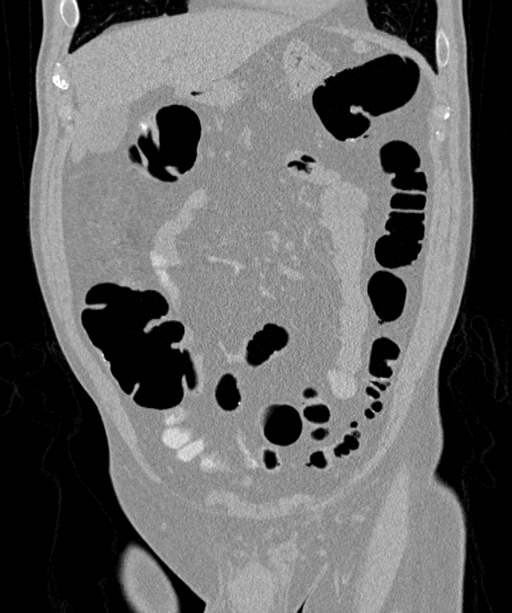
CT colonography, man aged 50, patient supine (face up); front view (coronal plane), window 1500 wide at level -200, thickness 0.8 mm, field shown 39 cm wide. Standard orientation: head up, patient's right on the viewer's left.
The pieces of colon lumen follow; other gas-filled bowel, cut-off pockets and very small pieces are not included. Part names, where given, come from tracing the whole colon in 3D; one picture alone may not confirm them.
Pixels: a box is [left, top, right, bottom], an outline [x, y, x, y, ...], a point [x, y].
The open lumen of the colon shows in 17 places.
| Part | Side | Place | Width | Content |
| --- | --- | --- | --- | --- |
| cecum near the ascending colon | on the patient's right | outline [100, 284, 133, 291, 153, 290, 161, 295, 167, 305, 166, 313, 149, 319, 142, 328, 144, 333, 165, 322, 178, 322, 183, 327, 181, 338, 169, 346, 180, 353, 186, 350, 195, 382, 189, 388, 186, 375, 181, 375, 182, 397, 176, 405, 163, 409, 139, 405, 134, 399, 140, 386, 138, 381, 130, 393, 121, 388, 112, 373, 111, 362, 95, 346, 82, 322, 84, 310, 102, 310, 108, 305, 86, 302, 88, 291] | 3.9 cm | gas only |
| ascending colon | on the patient's right | [130, 146, 140, 162] | 0.6 cm | gas only |
| hepatic flexure running into the ascending colon | on the patient's right | outline [171, 105, 181, 105, 192, 110, 198, 118, 200, 130, 192, 166, 180, 172, 177, 166, 166, 164, 164, 170, 176, 178, 162, 180, 149, 171, 149, 160, 138, 142, 141, 137, 148, 138, 149, 133, 157, 150, 160, 149, 160, 130, 156, 118, 159, 110] | 3.0 cm | gas only |
| sigmoid colon | near the midline | [216, 374, 239, 410] | 1.7 cm | filled with gas |
| sigmoid colon | near the midline | outline [266, 324, 274, 324, 275, 326, 284, 329, 287, 335, 286, 342, 284, 346, 279, 349, 274, 349, 266, 359, 259, 364, 252, 364, 247, 359, 247, 347, 249, 341, 253, 340, 256, 333, 262, 331] | 1.8 cm | filled with gas |
| sigmoid colon | near the midline | [264, 406, 301, 444] | 2.6 cm | filled with gas |
| sigmoid colon | on the patient's left | [304, 406, 329, 422] | 1.2 cm | no fluid |
| sigmoid colon | on the patient's left | [307, 452, 325, 466] | 1.0 cm | filled with gas |
| sigmoid colon | on the patient's left | [312, 429, 324, 439] | 0.6 cm | gas-filled, no fluid |
| left colic (splenic) flexure running into the transverse colon | on the patient's left | outline [385, 55, 397, 55, 404, 63, 407, 58, 416, 64, 418, 78, 413, 94, 399, 107, 375, 116, 360, 104, 351, 104, 349, 112, 354, 116, 360, 113, 368, 126, 356, 137, 335, 137, 314, 107, 315, 89, 325, 87, 330, 76] | 4.1 cm | gas-filled, no fluid |
| sigmoid colon | on the patient's left | outline [354, 433, 353, 436, 358, 442, 357, 447, 353, 449, 349, 448, 348, 453, 341, 452, 339, 456, 338, 454, 336, 454, 335, 449, 340, 444, 344, 443, 345, 436, 353, 436] | 0.9 cm | gas only |
| sigmoid colon | on the patient's left | [367, 387, 379, 398] | 0.4 cm | no fluid |
| sigmoid-descending junction | on the patient's left | [368, 270, 405, 323] | 2.7 cm | filled with gas |
| sigmoid colon | on the patient's left | outline [382, 337, 394, 343, 399, 350, 395, 359, 389, 359, 388, 357, 387, 359, 383, 360, 385, 365, 391, 371, 388, 377, 378, 377, 375, 374, 372, 374, 369, 369, 374, 341, 381, 339] | 1.5 cm | gas-filled, no fluid |
| descending colon | on the patient's left | [375, 211, 423, 267] | 2.5 cm | filled with gas |
| descending colon | on the patient's left | outline [394, 140, 395, 142, 398, 140, 399, 142, 407, 143, 416, 152, 419, 163, 413, 171, 423, 173, 426, 184, 425, 191, 418, 188, 403, 189, 393, 185, 392, 180, 395, 178, 396, 173, 384, 170, 381, 162, 381, 148] | 2.4 cm | no fluid |
| descending colon | on the patient's left | [391, 193, 425, 209] | 1.2 cm | filled with gas |